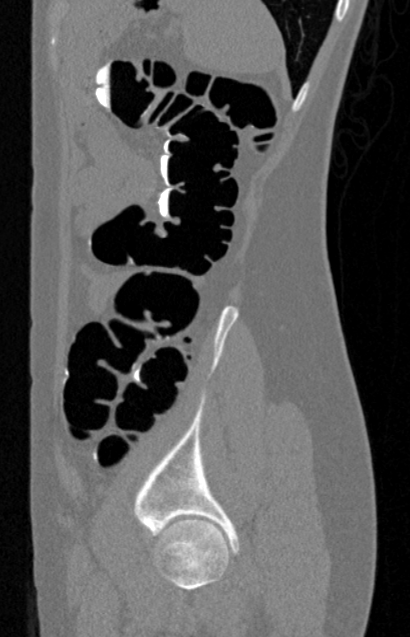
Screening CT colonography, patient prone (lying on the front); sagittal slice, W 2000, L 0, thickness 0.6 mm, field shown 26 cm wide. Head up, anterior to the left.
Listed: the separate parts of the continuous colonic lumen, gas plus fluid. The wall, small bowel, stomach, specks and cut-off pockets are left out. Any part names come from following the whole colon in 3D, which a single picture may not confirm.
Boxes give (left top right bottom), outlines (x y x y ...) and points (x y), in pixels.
The plane lies 10 cm left of the midline. Colon lumen: 11 pieces.
1. Sigmoid colon: outline (111 320 143 333 144 346 128 372 114 368 104 358 95 361 114 376 115 394 111 400 93 399 94 403 108 407 106 420 96 429 83 429 87 436 77 438 64 408 64 390 70 377 69 353 77 334 89 323 99 323 112 344 122 348 110 327); 2.3 cm wide; gas-filled; some tagged residue lies along the wall.
2. Transverse colon: outline (196 106 237 137 232 166 216 162 211 168 228 172 218 181 232 178 237 187 231 206 212 207 233 216 230 225 219 225 231 233 229 241 220 242 227 245 225 252 216 260 204 253 210 266 202 274 178 265 138 265 128 253 117 265 100 260 93 234 130 206 143 212 138 224 154 224 152 233 161 239 168 235 164 223 181 223 178 215 160 213 159 198 167 187 161 156 168 139 190 140 179 130 167 134); 3.5 cm wide; about 5% fluid, contrast-tagged, about 1170 HU, up to 8 mm deep, fluid at (161 139 172 185) and (159 187 171 216).
3. Sigmoid colon: (93 436 127 466); 1.5 cm wide; almost all gas.
4. Splenic flexure: outline (109 61 129 62 135 71 134 79 138 83 142 79 145 80 147 85 144 91 153 94 139 114 136 127 127 125 114 112 108 111 96 96 96 74); 2.6 cm wide; 25% of it is fluid, tagged (1010 HU), up to 11 mm deep, fluid at (95 61 112 112).
5. Sigmoid colon: (115 272 198 335); 2.8 cm wide; gas-filled, no fluid.
6. Sigmoid colon near the descending colon: outline (167 347 175 348 180 353 186 367 184 378 173 383 176 388 173 401 163 411 152 413 152 424 146 430 122 429 117 424 116 411 125 400 125 390 130 383 141 389 148 388 142 380 143 365 150 359 156 359 156 352 160 348); 2.1 cm wide; gas-filled; some tagged residue lies along the wall.
7. Splenic flexure: (150 93 172 121); 0.3 cm wide; no fluid.
8. Splenic flexure: (154 62 175 87); 1.2 cm wide; gas-filled, no fluid.
9. Splenic flexure running into the transverse colon: outline (179 94 182 94 190 99 190 105 184 108 182 111 179 111 171 119 159 125 161 117 172 105 177 95); 0.9 cm wide; gas-filled, no fluid.
10. Descending colon near the splenic flexure: (186 72 210 94); 1.2 cm wide; filled with gas.
11. Descending colon near the splenic flexure: (210 78 275 127); 2.4 cm wide; filled with gas.